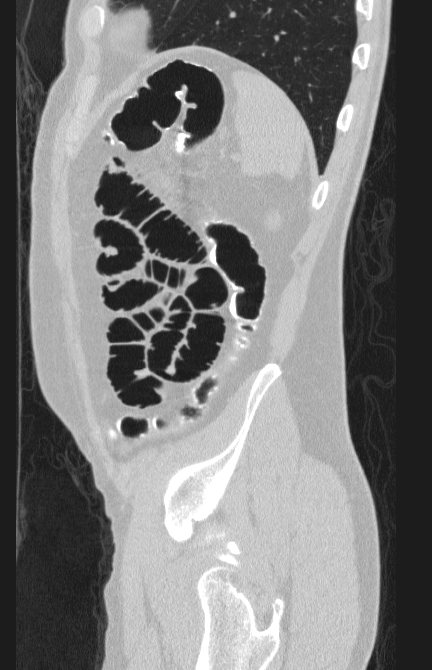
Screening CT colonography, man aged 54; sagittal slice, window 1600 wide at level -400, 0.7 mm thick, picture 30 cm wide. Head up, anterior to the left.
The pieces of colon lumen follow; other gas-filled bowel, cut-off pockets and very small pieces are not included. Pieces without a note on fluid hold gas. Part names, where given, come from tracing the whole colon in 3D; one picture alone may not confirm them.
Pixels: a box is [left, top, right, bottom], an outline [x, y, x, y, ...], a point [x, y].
Position: prone (face down), as the fluid layers on the anterior side.
The plane lies 11 cm left of the midline. The open lumen of the colon shows in 3 places.
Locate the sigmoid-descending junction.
[117, 418, 145, 435], 1.1 cm wide, almost all gas.
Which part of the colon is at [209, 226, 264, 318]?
Descending colon, 2.5 cm wide, about 10% fluid, tagged (1370 HU), up to 7 mm deep, fluid at [210, 248, 220, 266], [230, 283, 244, 291] and [230, 293, 239, 317].
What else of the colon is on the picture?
Stretch from the descending colon to the transverse colon, outline [176, 60, 202, 67, 216, 77, 222, 92, 217, 123, 208, 135, 187, 143, 194, 134, 184, 128, 184, 122, 188, 109, 195, 109, 197, 104, 187, 102, 189, 89, 181, 83, 173, 92, 180, 103, 173, 121, 162, 127, 152, 120, 160, 133, 155, 143, 129, 148, 113, 129, 113, 119, 124, 110, 127, 100, 139, 97, 141, 88, 151, 89, 150, 76], 2.5 cm wide, gas, with bright residue at its wall.